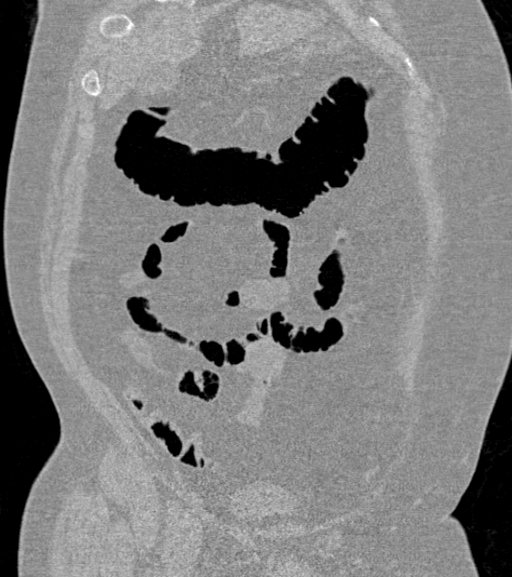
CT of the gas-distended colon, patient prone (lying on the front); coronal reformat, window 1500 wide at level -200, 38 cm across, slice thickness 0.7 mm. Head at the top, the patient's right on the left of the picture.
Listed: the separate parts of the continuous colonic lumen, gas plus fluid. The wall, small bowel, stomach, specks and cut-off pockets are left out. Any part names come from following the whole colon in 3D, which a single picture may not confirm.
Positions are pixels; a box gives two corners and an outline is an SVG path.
The open lumen of the colon shows in one place.
1. Transverse colon, across the midline: outline M342 78L366 92L363 155L352 157L351 173L343 171L344 185L323 181L327 190L315 193L297 215L255 201L186 205L173 195L163 199L142 190L115 160L124 125L140 110L164 121L155 138L187 146L192 156L237 148L255 152L256 160L268 155L278 165L284 162L283 143L290 138L301 143L295 134L306 118L319 121L312 114L316 104L322 105L323 97L336 104L328 92Z; 4.0 cm wide; gas-filled, no fluid.